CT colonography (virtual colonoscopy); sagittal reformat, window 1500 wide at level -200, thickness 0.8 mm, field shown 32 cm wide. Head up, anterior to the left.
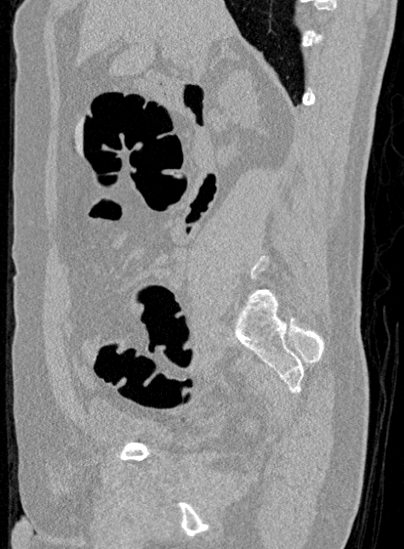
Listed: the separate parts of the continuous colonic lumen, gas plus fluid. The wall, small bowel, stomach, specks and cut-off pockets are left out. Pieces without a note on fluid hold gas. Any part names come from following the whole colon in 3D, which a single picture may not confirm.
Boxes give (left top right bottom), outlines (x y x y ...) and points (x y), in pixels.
Position: prone (face down), as the fluid layers on the front side.
The plane lies 4 cm right of the midline. The open lumen of the colon shows in 3 places.
Transverse colon at outline (112 92 123 97 138 95 144 100 143 110 153 101 170 119 171 130 155 138 175 135 182 162 179 168 163 168 160 173 184 178 186 184 178 200 163 210 148 205 131 176 137 168 130 163 130 156 142 149 141 140 128 149 121 131 117 135 120 149 100 144 101 151 114 153 120 159 118 170 100 174 116 176 109 184 99 181 100 175 77 149 75 127 81 118 93 117 91 104 96 97): 3.1 cm wide, about 5% fluid, tagged (200 HU), up to 9 mm deep, fluid at (75 117 85 155). Sigmoid colon at outline (110 345 116 346 114 350 119 355 131 348 135 350 135 358 144 356 151 360 154 368 141 383 144 387 159 374 178 382 190 380 191 386 183 385 179 388 181 402 172 407 145 406 118 390 127 382 124 375 114 384 100 377 94 369 97 355 102 347): 2.3 cm wide. Sigmoid colon at outline (152 286 162 287 172 293 180 309 173 317 184 318 188 334 181 348 184 351 190 349 191 352 186 366 178 365 168 357 164 351 167 347 164 343 156 343 152 351 149 349 149 332 141 320 145 305 138 298 142 290): 2.4 cm wide.